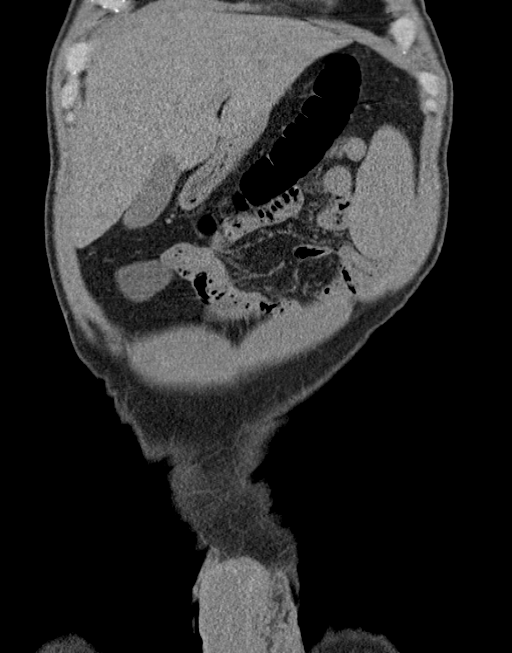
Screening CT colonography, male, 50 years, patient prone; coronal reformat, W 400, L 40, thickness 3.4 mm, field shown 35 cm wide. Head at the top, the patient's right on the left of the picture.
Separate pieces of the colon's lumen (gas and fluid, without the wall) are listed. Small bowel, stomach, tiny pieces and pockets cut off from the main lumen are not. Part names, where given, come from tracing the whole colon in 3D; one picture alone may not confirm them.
Positions are pixels; a box gives two corners and an outline is an SVG path.
2 separate pieces of colon lumen.
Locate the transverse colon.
Near the midline, outline M247 174H250L256 182L269 193L267 196L257 200L247 196L243 186L244 179Z, 1.1 cm wide, filled with gas; on the patient's left, outline M344 56L353 61L358 75L346 117L314 162L293 182L271 192L252 170L264 159L278 170L272 153L282 138L301 149L285 132L293 124L299 128L300 117L317 124L304 111L312 98L335 104L315 88L320 76L329 70V63Z, 2.4 cm wide, gas only.